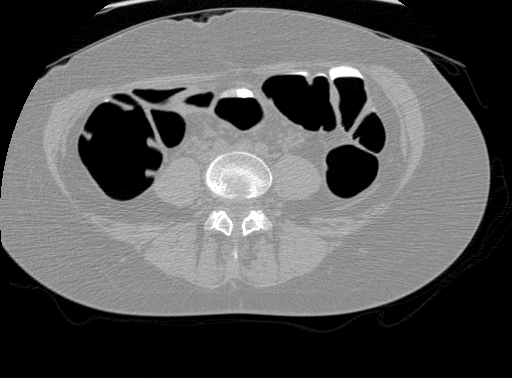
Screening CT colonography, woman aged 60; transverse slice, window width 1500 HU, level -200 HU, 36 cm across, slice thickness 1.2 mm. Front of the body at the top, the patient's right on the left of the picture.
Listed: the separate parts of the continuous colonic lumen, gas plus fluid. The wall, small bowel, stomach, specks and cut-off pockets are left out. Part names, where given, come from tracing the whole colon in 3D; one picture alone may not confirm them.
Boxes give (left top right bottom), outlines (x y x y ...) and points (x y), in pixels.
Patient prone: fluid settles along the anterior wall.
Level: at the iliac crests. The open lumen of the colon shows in 9 places.
Ascending colon near the cecum, on the patient's right, at outline (117 94 128 96 142 109 153 134 146 137 145 143 161 154 156 169 144 170 144 176 153 179 151 183 127 199 114 198 103 190 83 162 78 144 81 135 87 141 92 138 85 125 99 105 110 103 123 111 134 109 133 104 114 97): 4.4 cm wide, filled with gas. Sigmoid colon, on the patient's right, at outline (149 86 159 87 155 87 155 91 167 91 184 88 157 102 149 101 133 92 134 90 148 90): 0.9 cm wide, no fluid. Cecum-ascending junction, on the patient's right, at (151 110 184 146): 1.9 cm wide, gas only. Sigmoid colon, on the patient's right, at (186 93 212 106): 0.8 cm wide, filled with gas. Sigmoid colon, near the midline, at (215 89 262 129): 2.4 cm wide, 20% of it is fluid, contrast-tagged, about 1620 HU, up to 7 mm deep, fluid at (221 89 253 98). Transverse colon, on the patient's left, at (262 71 335 130): 2.9 cm wide, fluid fills about 5%, up to 4 mm deep, fluid at (272 71 289 75), (293 71 307 77) and (319 71 330 79). Descending colon near the sigmoid colon, on the patient's left, at (326 145 377 197): 3.1 cm wide, no fluid. Transverse colon, on the patient's left, at outline (342 66 353 68 360 73 362 76 362 88 365 94 365 101 347 130 342 123 342 113 339 106 341 97 333 78 333 69): 1.9 cm wide, 20% of it is fluid, contrast-tagged, about 860 HU, up to 10 mm deep, fluid at (333 66 362 79). Transverse colon, on the patient's left, at outline (372 113 374 113 379 119 384 132 383 145 377 152 367 148 362 144 359 141 359 135 353 138 354 133 364 119): 1.8 cm wide, gas-filled, no fluid.